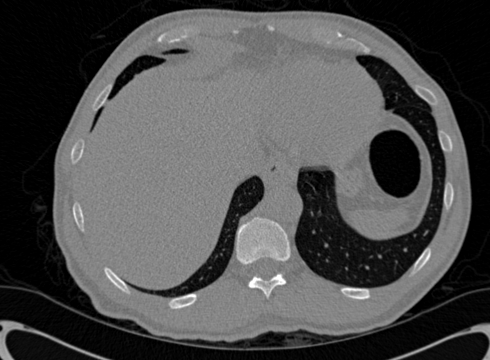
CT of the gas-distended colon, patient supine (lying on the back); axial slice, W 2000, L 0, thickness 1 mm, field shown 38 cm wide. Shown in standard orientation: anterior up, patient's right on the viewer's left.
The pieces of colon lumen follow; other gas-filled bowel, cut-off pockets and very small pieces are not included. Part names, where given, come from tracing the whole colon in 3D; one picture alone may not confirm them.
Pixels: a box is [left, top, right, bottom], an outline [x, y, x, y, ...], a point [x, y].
Level: about 17 cm above the iliac crests. Colon lumen: one piece.
Splenic flexure, on the patient's left, at [370, 131, 419, 196]: 3.7 cm wide, filled with gas.